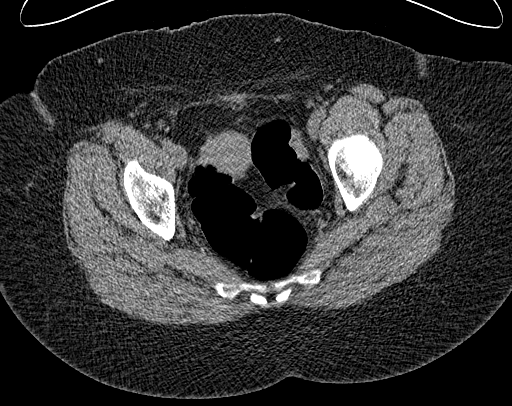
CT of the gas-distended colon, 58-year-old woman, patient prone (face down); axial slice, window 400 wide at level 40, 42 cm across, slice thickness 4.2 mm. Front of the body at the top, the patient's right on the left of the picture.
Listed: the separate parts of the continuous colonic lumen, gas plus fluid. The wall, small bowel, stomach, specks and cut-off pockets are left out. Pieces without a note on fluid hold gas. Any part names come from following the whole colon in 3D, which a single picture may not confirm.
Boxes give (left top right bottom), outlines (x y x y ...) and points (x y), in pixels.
Height: about 10 cm below the iliac crests. The open lumen of the colon shows in 2 places.
Colon, across the midline, at outline (204 173 228 178 227 187 232 185 250 198 254 208 247 215 257 228 264 223 266 213 274 211 297 222 305 243 288 270 268 277 257 276 250 271 254 264 251 253 243 266 214 248 192 207 198 195 189 189 190 181): 4.1 cm wide. Colon, near the midline, at outline (278 122 288 128 289 138 286 143 294 152 294 158 301 165 306 164 318 180 321 198 316 205 302 206 294 203 288 196 297 186 296 180 292 178 275 187 270 185 254 162 252 145 257 133): 3.1 cm wide.
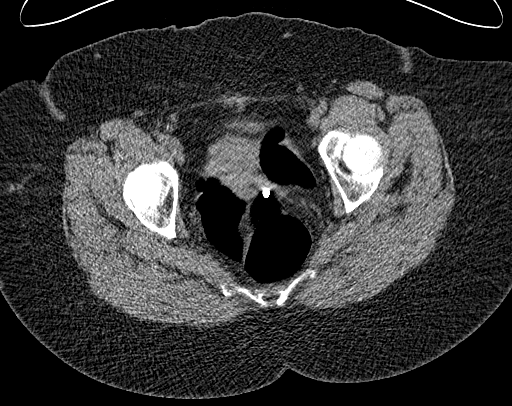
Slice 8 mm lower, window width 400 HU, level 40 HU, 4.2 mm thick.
5 separate pieces of colon lumen.
Colon, on the patient's right, at outline (211 183 211 189 214 186 218 189 224 189 239 205 236 211 237 217 234 220 236 221 230 230 231 236 238 246 237 257 223 250 207 235 200 201 209 190 206 187): 2.8 cm wide. Colon, near the midline, at (247 219 309 280): 4.4 cm wide. Colon, near the midline, at (256 193 271 211): 0.7 cm wide. Colon, on the patient's left, at outline (268 144 274 148 283 148 290 153 308 170 312 177 310 182 290 179 281 181 271 177 263 166 263 149): 2.5 cm wide. Colon, near the midline, at (269 131 281 140): 0.6 cm wide.
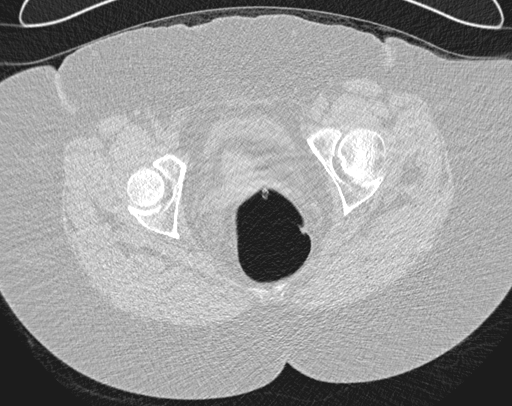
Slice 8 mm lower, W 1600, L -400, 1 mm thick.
Colon lumen: one piece.
Colon, near the midline, at (237 190 310 281): 5.3 cm wide.